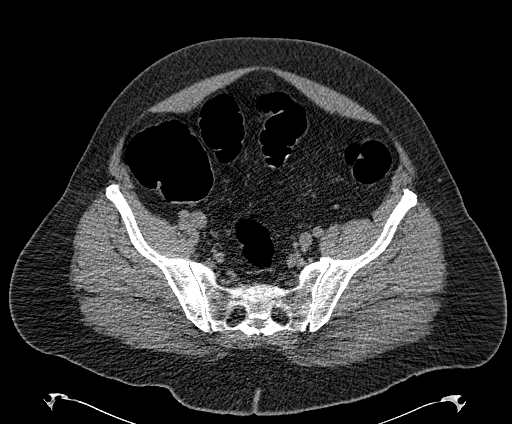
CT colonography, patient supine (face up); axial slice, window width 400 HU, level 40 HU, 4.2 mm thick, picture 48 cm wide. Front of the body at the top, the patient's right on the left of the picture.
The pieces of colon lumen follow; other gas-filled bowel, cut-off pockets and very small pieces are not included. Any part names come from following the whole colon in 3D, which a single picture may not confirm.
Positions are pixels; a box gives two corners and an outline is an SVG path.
Height: about 9 cm below the top of the iliac crests. 6 separate pieces of colon lumen.
| Part | Side | Place | Width | Content |
| --- | --- | --- | --- | --- |
| cecum | on the patient's right | x1=128 y1=123 x2=211 y2=200 | 5.2 cm | gas-filled, no fluid |
| sigmoid colon | on the patient's right | x1=200 y1=97 x2=242 y2=158 | 3.5 cm | filled with gas |
| rectosigmoid region | near the midline | x1=240 y1=225 x2=270 y2=263 | 2.2 cm | filled with gas |
| sigmoid colon | near the midline | outline M276 95L286 96L294 106L301 110L304 128L291 144L286 143L284 145L288 150L275 163L270 161L274 157L264 152L266 145L261 140V134L267 131L266 124L271 118L286 111L285 107L274 110L271 103L266 105L267 101Z | 2.7 cm | no fluid |
| sigmoid colon | on the patient's left | x1=347 y1=147 x2=357 y2=160 | 0.9 cm | gas-filled, no fluid |
| sigmoid colon | on the patient's left | x1=355 y1=142 x2=389 y2=182 | 2.2 cm | filled with gas |
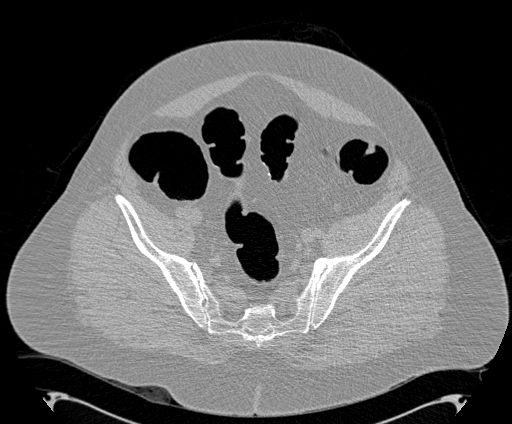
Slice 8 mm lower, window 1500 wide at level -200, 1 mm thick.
Colon lumen: 5 pieces.
| Part | Side | Place | Width | Content |
| --- | --- | --- | --- | --- |
| cecum | on the patient's right | x1=129 y1=132 x2=207 y2=199 | 4.5 cm | gas only |
| sigmoid colon | on the patient's right | x1=202 y1=108 x2=244 y2=176 | 3.2 cm | gas-filled, no fluid |
| sigmoid colon near the rectum | near the midline | outline M236 202L240 206L242 216L256 213L269 222L273 229L277 244L274 258L278 268L276 274L267 280L256 279L245 271L237 255V250L244 244L234 242L227 232L226 213Z | 3.2 cm | gas-filled, no fluid |
| sigmoid colon | near the midline | x1=261 y1=115 x2=296 y2=179 | 2.3 cm | no fluid |
| sigmoid colon | on the patient's left | x1=340 y1=140 x2=387 y2=183 | 2.5 cm | gas-filled, no fluid |
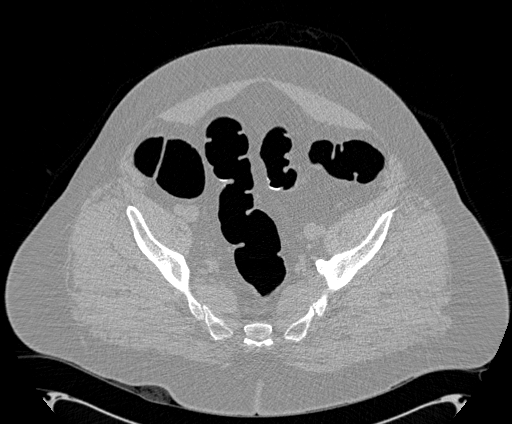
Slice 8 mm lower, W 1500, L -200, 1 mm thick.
The open lumen of the colon shows in 5 places.
| Part | Side | Place | Width | Content |
| --- | --- | --- | --- | --- |
| cecum near the ascending colon | on the patient's right | x1=134 y1=137 x2=162 y2=176 | 2.3 cm | gas only |
| cecum | on the patient's right | x1=156 y1=140 x2=204 y2=198 | 4.1 cm | gas only |
| sigmoid colon near the rectum | near the midline | outline M218 118L236 121L241 128L236 133L247 139L246 152L236 158L248 160L252 179L251 188L243 191L251 194L252 206L244 213L248 216L259 210L266 214L279 239L276 255L283 261L285 273L263 295L236 265L235 250L245 243L228 241L221 229L220 194L235 180L218 177L206 156L205 144L212 141L206 134L207 128Z | 3.8 cm | no fluid |
| sigmoid colon | near the midline | outline M278 127L285 131L282 135L290 140L291 145L282 156L288 160V163L281 170L285 174L289 169H292L296 174L293 184L288 188H284L283 185L277 187L270 185L271 180L268 176L267 167L260 154L265 137L272 129Z | 2.3 cm | gas, with bright residue at its wall |
| sigmoid colon | on the patient's left | x1=309 y1=140 x2=383 y2=182 | 2.9 cm | gas only |